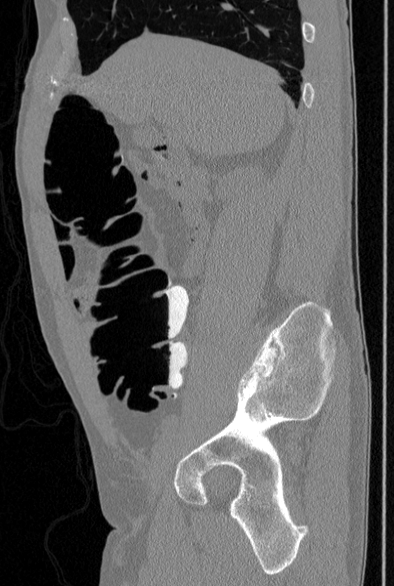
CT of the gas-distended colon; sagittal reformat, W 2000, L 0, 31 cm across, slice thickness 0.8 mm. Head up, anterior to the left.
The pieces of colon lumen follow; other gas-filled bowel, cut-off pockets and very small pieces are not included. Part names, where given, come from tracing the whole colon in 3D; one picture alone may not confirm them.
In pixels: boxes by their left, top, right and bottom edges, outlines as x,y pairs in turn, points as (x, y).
Position: supine (face up), as the fluid layers on the posterior side.
The plane lies 6 cm right of the midline. 3 separate pieces of colon lumen.
Loop of colon at outline (68,95,85,99,89,108,101,113,112,127,118,142,112,157,120,161,110,174,113,178,123,166,135,186,135,193,124,201,127,204,134,199,131,208,107,218,100,230,137,213,141,216,138,231,112,244,101,245,87,234,80,234,78,231,83,227,75,222,84,217,64,221,52,212,47,201,48,194,62,193,58,185,46,189,44,165,52,163,45,155,49,133,54,115,63,108,60,104): 5.2 cm wide, gas-filled, no fluid. Loop of colon at (l=91, t=269, r=188, b=411): 5.1 cm wide, fluid fills about 20%, tagged bright, near 860 HU, up to 19 mm deep, fluid at (l=165, t=277, r=188, b=338) and (l=167, t=343, r=187, b=384). Loop of colon at outline (130,246,135,247,137,251,135,253,124,255,122,259,126,260,119,264,117,266,118,268,126,266,140,255,148,256,152,260,152,264,134,269,108,283,101,284,100,281,103,276,101,271,107,265,107,260,110,254,118,249): 1.3 cm wide, gas only.